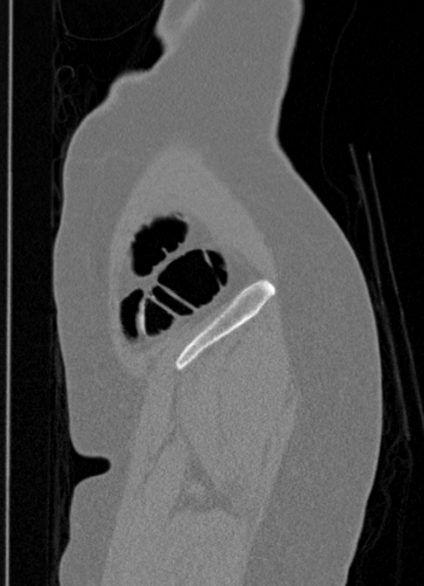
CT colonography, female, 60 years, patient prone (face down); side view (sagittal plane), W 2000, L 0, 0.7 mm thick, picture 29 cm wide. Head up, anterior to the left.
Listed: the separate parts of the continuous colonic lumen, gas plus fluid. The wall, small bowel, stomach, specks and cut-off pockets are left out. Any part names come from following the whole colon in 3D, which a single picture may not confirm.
In pixels: boxes by their left, top, right and bottom edges, outlines as x,y pairs in turn, points as (x, y).
The plane lies 14 cm right of the midline. Colon lumen: 4 pieces.
1. Loop of colon: outline (164,219,184,223,183,240,178,241,177,246,169,252,162,246,160,249,164,254,163,259,152,265,149,273,138,274,134,269,133,250,136,235,145,227,150,228,154,222); 1.9 cm wide; gas only.
2. Loop of colon: outline (147,299,149,299,151,303,159,306,172,317,168,327,164,329,159,328,157,332,150,332,149,334,147,329,145,327,142,327,140,321,141,308,149,302,147,301); 1.7 cm wide; 15% of it is fluid, tagged bright, near 350 HU, up to 4 mm deep, fluid at (l=140, t=306, r=145, b=327).
3. Loop of colon: outline (156,287,159,287,166,294,175,299,179,303,186,306,188,309,191,310,191,312,189,312,188,314,179,314,177,311,173,310,168,305,160,301,153,293,153,289); 0.7 cm wide; gas only.
4. Loop of colon: outline (192,250,201,250,203,259,210,268,213,264,208,251,213,251,221,258,223,263,221,268,226,274,224,283,216,278,218,290,210,300,200,303,197,307,158,280,170,263); 2.9 cm wide; no fluid.